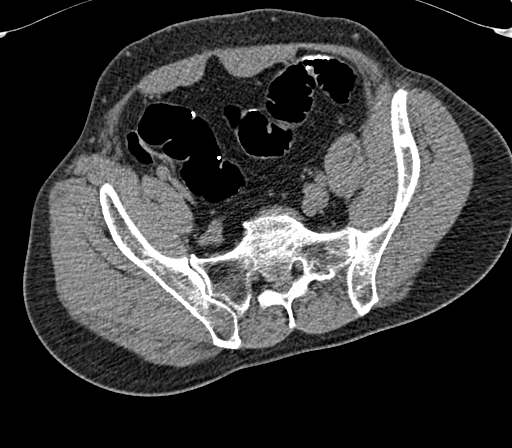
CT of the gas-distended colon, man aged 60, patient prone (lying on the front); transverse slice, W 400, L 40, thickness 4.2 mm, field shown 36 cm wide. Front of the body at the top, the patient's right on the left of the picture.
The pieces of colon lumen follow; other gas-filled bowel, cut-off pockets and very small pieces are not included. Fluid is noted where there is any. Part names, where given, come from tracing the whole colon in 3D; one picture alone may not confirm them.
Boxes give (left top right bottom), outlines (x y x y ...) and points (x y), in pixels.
Height: about 8 cm below the top of the iliac crests. The open lumen of the colon shows in 4 places.
Colon, on the patient's right, at outline (155 105 187 110 191 113 188 118 191 122 198 119 205 124 218 151 217 168 222 170 227 162 237 171 240 181 233 193 217 199 210 199 203 192 196 193 182 173 192 154 178 158 167 153 167 145 175 140 173 136 153 143 141 135 140 123 148 109): 2.4 cm wide. Colon, near the midline, at (240 112 287 154): 1.8 cm wide. Colon, near the midline, at (268 67 313 120): 2.2 cm wide. Colon, on the patient's left, at outline (307 56 325 56 328 58 326 60 327 63 335 61 339 65 343 65 349 71 352 78 347 87 347 94 344 99 340 100 335 98 331 91 325 88 325 83 319 81 322 70 319 69 316 71 316 67 311 61 306 64 304 58): 1.9 cm wide, about 10% fluid, tagged (510 HU), up to 4 mm deep, fluid at (304 56 328 61).